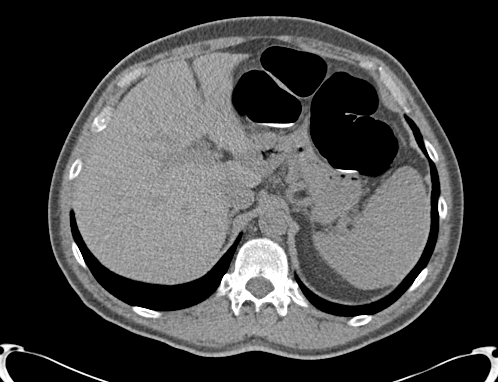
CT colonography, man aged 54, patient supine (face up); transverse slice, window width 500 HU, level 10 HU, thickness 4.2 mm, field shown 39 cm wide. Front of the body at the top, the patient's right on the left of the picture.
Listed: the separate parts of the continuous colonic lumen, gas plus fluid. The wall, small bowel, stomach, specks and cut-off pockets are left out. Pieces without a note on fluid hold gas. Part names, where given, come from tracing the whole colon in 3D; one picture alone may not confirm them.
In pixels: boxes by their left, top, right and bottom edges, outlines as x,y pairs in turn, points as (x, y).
Height: about 14 cm above the iliac crests. The open lumen of the colon shows in 3 places.
1. Loop of colon, near the midline: (l=234, t=71, r=300, b=126); 3.1 cm wide; a little fluid, tagged bright, near 740 HU, up to 4 mm deep, fluid at (l=267, t=122, r=281, b=126).
2. Loop of colon, on the patient's left: outline (273,47,307,53,323,61,324,74,309,94,296,93,263,65,262,55); 3.0 cm wide.
3. Loop of colon, on the patient's left: (l=311, t=73, r=396, b=173); 3.8 cm wide; gas, with bright residue at its wall.
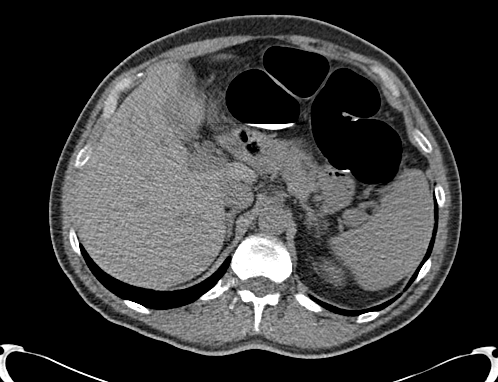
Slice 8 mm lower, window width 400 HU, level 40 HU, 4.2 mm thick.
The open lumen of the colon shows in 3 places.
1. Loop of colon, near the midline: (l=227, t=70, r=298, b=128); 3.9 cm wide; fluid fills about 5%, tagged (820 HU), up to 5 mm deep, fluid at (l=243, t=122, r=290, b=128).
2. Loop of colon, on the patient's left: (l=264, t=47, r=327, b=95); 3.1 cm wide.
3. Loop of colon, on the patient's left: (l=312, t=70, r=399, b=182); 4.3 cm wide.
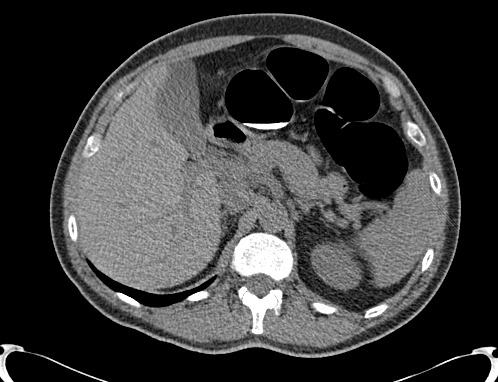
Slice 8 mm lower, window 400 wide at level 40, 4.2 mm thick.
The open lumen of the colon shows in 4 places.
1. Loop of colon, near the midline: (l=226, t=71, r=290, b=128); 3.9 cm wide; 10% of it is fluid, tagged (940 HU), up to 6 mm deep, fluid at (l=243, t=121, r=286, b=128).
2. Loop of colon, on the patient's left: (l=268, t=49, r=326, b=98); 3.4 cm wide.
3. Loop of colon, on the patient's left: outline (320,110,343,122,335,133,350,124,379,124,391,129,403,149,401,159,405,161,405,168,400,180,379,195,364,191,361,187,369,182,355,180,346,166,334,157,320,134,316,124); 4.4 cm wide.
4. Loop of colon, on the patient's left: (l=327, t=69, r=378, b=118); 3.3 cm wide.